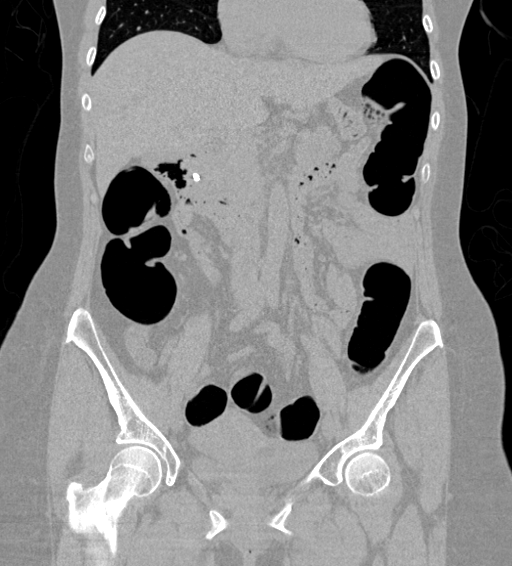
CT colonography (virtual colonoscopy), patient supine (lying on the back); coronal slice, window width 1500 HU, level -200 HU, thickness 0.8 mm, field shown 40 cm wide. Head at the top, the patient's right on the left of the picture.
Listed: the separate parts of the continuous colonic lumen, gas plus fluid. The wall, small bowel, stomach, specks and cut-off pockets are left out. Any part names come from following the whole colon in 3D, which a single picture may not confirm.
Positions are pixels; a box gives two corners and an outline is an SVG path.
7 separate pieces of colon lumen.
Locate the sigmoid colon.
On the patient's right, x1=186 y1=385 x2=226 y2=425, 2.3 cm wide, filled with gas; near the midline, outline M254 374L259 375L261 380L252 403H255L267 386L270 391L269 403L259 411H251L247 407H241L235 402L231 392L239 381Z, 1.8 cm wide, no fluid; on the patient's left, x1=281 y1=397 x2=318 y2=439, 2.6 cm wide, gas-filled, no fluid.
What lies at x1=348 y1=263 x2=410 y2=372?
Sigmoid-descending junction, 3.1 cm wide, gas-filled, no fluid.
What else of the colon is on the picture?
Ascending colon near the cecum, on the patient's right, x1=101 y1=226 x2=175 y2=323, 4.3 cm wide, no fluid.
Right colic (hepatic) flexure, on the patient's right, outline M134 167L149 172L166 190L169 209L161 216L157 213L154 202L138 225L129 226L125 232L114 233L103 218V201L115 177L122 171L134 170Z, 3.6 cm wide, gas only.
Descending colon running into the splenic flexure, on the patient's left, outline M392 59L411 64L429 89L430 103L421 154L413 172L402 174L400 179L405 183L413 178L411 200L401 213L388 215L371 205L369 193L379 185L368 184L363 171L382 139V132L393 123L391 115L406 103L401 100L387 109L363 94L362 89L379 67Z, 3.3 cm wide, gas-filled; some tagged residue lies along the wall.